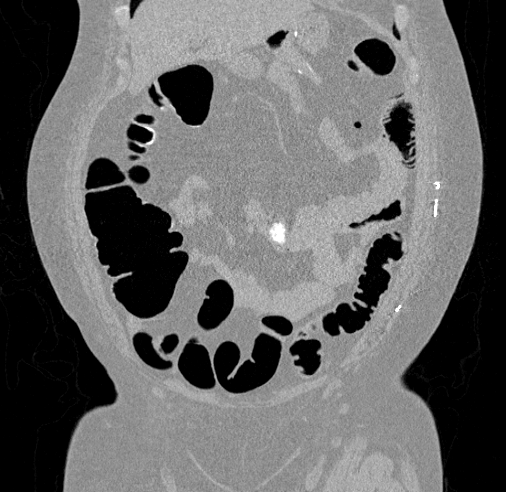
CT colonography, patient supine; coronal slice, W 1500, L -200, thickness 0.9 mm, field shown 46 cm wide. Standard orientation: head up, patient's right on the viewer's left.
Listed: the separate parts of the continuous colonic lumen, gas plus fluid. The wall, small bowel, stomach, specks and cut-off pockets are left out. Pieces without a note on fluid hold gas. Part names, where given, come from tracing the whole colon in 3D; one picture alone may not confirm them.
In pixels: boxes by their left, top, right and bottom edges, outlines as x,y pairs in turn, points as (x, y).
The open lumen of the colon shows in 12 places.
1. Stretch from the ascending colon to the cecum, on the patient's right: outline (126,185,142,205,156,206,168,214,167,232,177,232,182,237,181,243,168,252,187,255,167,305,149,317,136,316,116,297,114,284,133,271,108,273,110,266,101,263,99,238,92,233,85,211,86,194); 6.1 cm wide.
2. Ascending colon near the right colic (hepatic) flexure, on the patient's right: (l=86, t=159, r=124, b=189); 2.3 cm wide.
3. Transverse colon, on the patient's right: (l=128, t=125, r=151, b=142); 1.3 cm wide; gas-filled; some tagged residue lies along the wall.
4. Transverse colon, on the patient's right: (l=129, t=142, r=144, b=152); 0.5 cm wide.
5. Transverse colon, on the patient's right: (l=129, t=165, r=148, b=182); 1.4 cm wide.
6. Transverse colon, on the patient's right: (l=136, t=115, r=152, b=123); 0.7 cm wide.
7. Transverse colon, on the patient's right: (l=149, t=85, r=160, b=105); 0.5 cm wide.
8. Transverse colon, on the patient's right: (l=158, t=65, r=212, b=125); 4.0 cm wide; gas, with bright residue at its wall.
9. Transverse colon, near the midline: (l=267, t=224, r=287, b=245); 1.4 cm wide; fluid-filled, almost no gas, tagged bright, near 650 HU.
10. Sigmoid colon, on the patient's left: (l=290, t=340, r=320, b=374); 1.6 cm wide.
11. Sigmoid colon near the descending colon, on the patient's left: outline (386,234,400,242,401,255,397,259,388,256,386,262,380,265,389,278,375,306,371,305,369,308,372,310,368,313,369,319,363,322,361,328,352,332,346,331,338,324,338,333,331,334,325,330,323,320,327,314,334,314,339,304,346,303,353,311,358,310,353,302,360,307,368,307,366,302,354,295,356,292,363,292,358,287,359,278,361,275,366,276,364,268,368,265,370,249,375,240); 2.1 cm wide.
12. Splenic flexure, on the patient's left: (l=355, t=39, r=394, b=74); 2.5 cm wide.